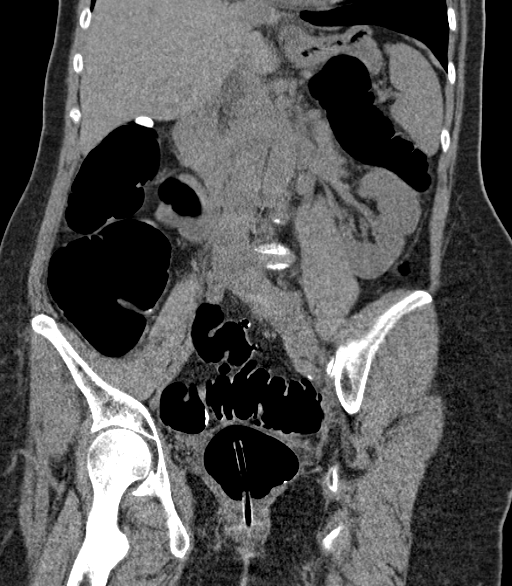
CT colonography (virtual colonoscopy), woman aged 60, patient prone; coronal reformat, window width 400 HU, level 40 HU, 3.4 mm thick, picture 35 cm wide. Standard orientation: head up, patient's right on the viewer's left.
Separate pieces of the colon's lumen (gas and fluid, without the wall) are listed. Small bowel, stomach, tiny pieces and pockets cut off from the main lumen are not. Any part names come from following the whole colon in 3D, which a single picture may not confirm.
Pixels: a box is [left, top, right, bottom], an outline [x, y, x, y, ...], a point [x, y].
8 separate pieces of colon lumen.
Colonic loop, on the patient's right, at outline [127, 221, 144, 223, 167, 241, 167, 265, 163, 270, 166, 279, 147, 307, 122, 294, 113, 299, 121, 310, 141, 317, 143, 327, 128, 348, 109, 353, 91, 343, 66, 315, 51, 291, 50, 267, 59, 250, 63, 249, 65, 255, 71, 252, 72, 243, 84, 239, 90, 242, 94, 236, 103, 247, 108, 247, 105, 230]: 4.5 cm wide, gas only. Colonic loop, on the patient's right, at outline [123, 126, 156, 143, 155, 169, 132, 186, 141, 189, 140, 205, 120, 217, 110, 214, 89, 231, 78, 231, 67, 215, 70, 198, 81, 198, 73, 186, 90, 153]: 3.8 cm wide, gas only. Colonic loop, on the patient's right, at outline [167, 182, 172, 182, 173, 184, 179, 187, 185, 187, 193, 194, 195, 204, 192, 210, 187, 212, 181, 212, 175, 207, 173, 198, 167, 199, 163, 196, 161, 191, 162, 187]: 1.4 cm wide, no fluid. Colonic loop, on the patient's right, at [162, 385, 204, 432]: 1.9 cm wide, gas, with bright residue at its wall. Colonic loop, on the patient's right, at outline [206, 305, 216, 308, 221, 316, 204, 332, 204, 336, 207, 339, 214, 338, 226, 324, 236, 325, 242, 332, 243, 341, 250, 349, 248, 355, 241, 362, 237, 364, 232, 362, 233, 350, 231, 348, 225, 348, 220, 357, 215, 360, 203, 357, 195, 341, 194, 326, 198, 313]: 1.6 cm wide, gas only. Rectum, near the midline, at outline [236, 427, 255, 430, 281, 443, 294, 456, 295, 472, 288, 479, 272, 484, 265, 494, 253, 495, 244, 442, 234, 431, 230, 443, 241, 489, 239, 497, 228, 494, 207, 469, 206, 454, 214, 437, 223, 430]: 3.0 cm wide, gas-filled; some tagged residue lies along the wall. Colonic loop, across the midline, at outline [250, 361, 254, 363, 244, 379, 248, 380, 259, 370, 267, 374, 264, 382, 267, 387, 273, 379, 281, 379, 283, 398, 289, 396, 292, 381, 304, 393, 308, 386, 302, 380, 308, 382, 319, 409, 315, 431, 297, 428, 284, 431, 282, 427, 266, 426, 263, 420, 266, 411, 261, 399, 256, 402, 255, 412, 253, 410, 246, 418, 239, 417, 234, 406, 230, 407, 228, 418, 221, 401, 218, 417, 211, 402, 207, 401, 208, 388, 221, 378, 233, 385, 235, 377]: 2.5 cm wide, gas-filled, no fluid. Colonic loop, on the patient's left, at outline [339, 57, 353, 58, 363, 67, 368, 82, 363, 93, 370, 95, 368, 105, 385, 120, 392, 133, 386, 141, 396, 139, 409, 144, 409, 156, 416, 151, 422, 154, 424, 184, 416, 185, 387, 165, 358, 157, 341, 142, 328, 109, 312, 87, 316, 78]: 3.2 cm wide, no fluid.